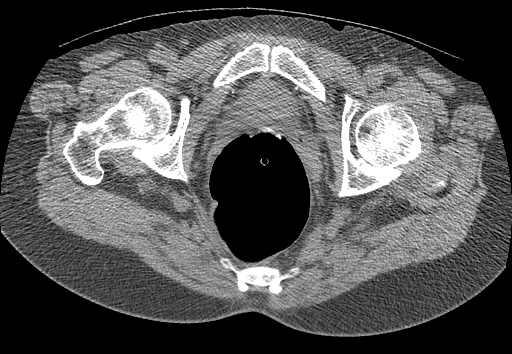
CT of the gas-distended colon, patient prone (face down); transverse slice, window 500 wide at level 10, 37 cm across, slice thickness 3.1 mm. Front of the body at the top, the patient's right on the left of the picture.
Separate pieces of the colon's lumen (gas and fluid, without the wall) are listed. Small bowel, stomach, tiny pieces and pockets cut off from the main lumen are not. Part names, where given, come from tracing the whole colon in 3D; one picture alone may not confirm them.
Positions are pixels; a box gives two corners and an outline is an SVG path.
Height: about 13 cm below the iliac crests. Colon lumen: one piece.
Rectum near the sigmoid colon, near the midline, at x1=210 y1=135 x2=308 y2=260: 6.6 cm wide, gas, with bright residue at its wall.
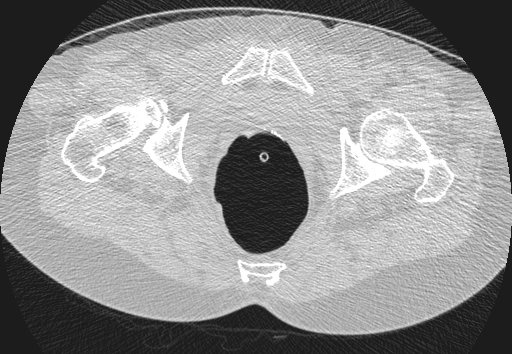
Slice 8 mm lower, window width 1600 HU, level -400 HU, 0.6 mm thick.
The open lumen of the colon shows in one place.
Rectum, near the midline, at x1=214 y1=134 x2=307 y2=252: 6.3 cm wide, gas, with bright residue at its wall.
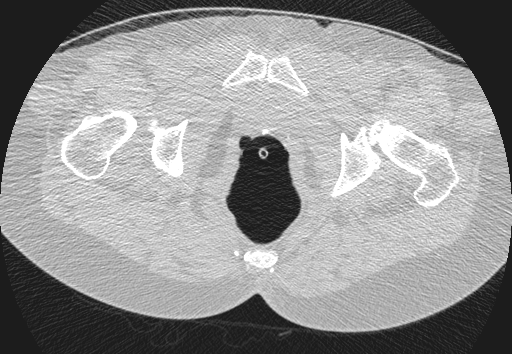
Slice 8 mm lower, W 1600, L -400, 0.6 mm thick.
The open lumen of the colon shows in one place.
Rectum, near the midline, at x1=227 y1=137 x2=299 y2=242: 4.7 cm wide, gas only.